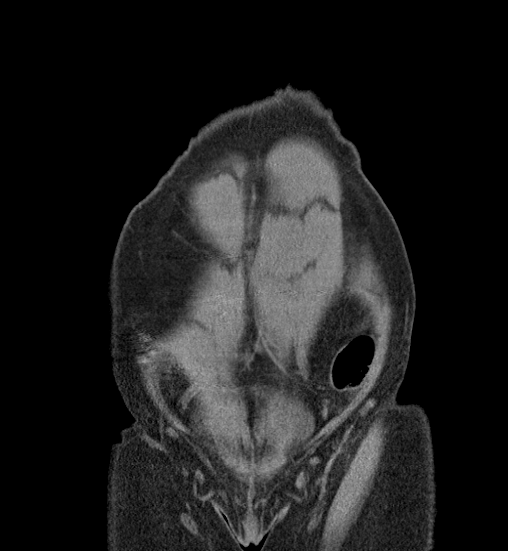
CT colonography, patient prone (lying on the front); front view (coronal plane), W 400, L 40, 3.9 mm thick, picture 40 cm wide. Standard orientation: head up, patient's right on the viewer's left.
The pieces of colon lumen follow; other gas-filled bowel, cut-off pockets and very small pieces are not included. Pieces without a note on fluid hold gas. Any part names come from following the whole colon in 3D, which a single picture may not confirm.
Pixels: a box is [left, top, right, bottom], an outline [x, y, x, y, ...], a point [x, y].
One piece of colon lumen.
1. Sigmoid colon, on the patient's left: [334, 341, 374, 386]; 2.5 cm wide; both gas and fluid.